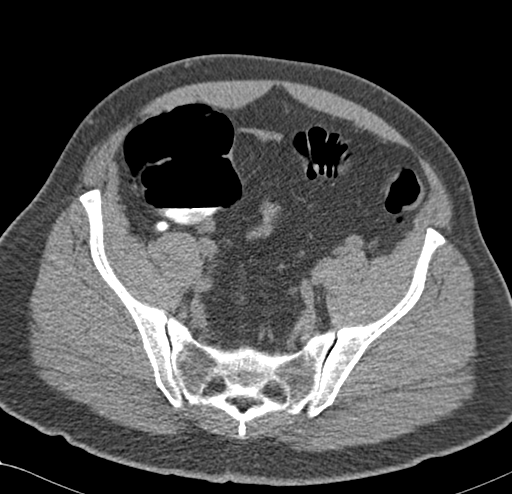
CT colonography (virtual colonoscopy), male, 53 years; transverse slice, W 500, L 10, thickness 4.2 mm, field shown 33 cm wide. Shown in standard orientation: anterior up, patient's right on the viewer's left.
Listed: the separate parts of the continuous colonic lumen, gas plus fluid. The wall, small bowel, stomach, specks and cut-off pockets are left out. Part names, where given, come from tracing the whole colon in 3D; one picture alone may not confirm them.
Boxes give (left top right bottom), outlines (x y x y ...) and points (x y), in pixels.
Patient supine (face up): fluid settles along the back wall.
The slice lies about 7 cm below the iliac crests. Colon lumen: 4 pieces.
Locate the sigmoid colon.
On the patient's left, (296 135 305 152), 0.6 cm wide, no fluid; on the patient's left, outline (316 128 320 129 324 133 324 146 327 145 332 135 337 135 333 143 333 147 337 147 339 149 342 146 344 147 344 149 337 157 331 161 330 174 328 174 327 161 323 159 321 167 313 153 309 133 311 130), 1.0 cm wide, gas-filled, no fluid.
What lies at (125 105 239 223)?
Cecum near the ascending colon, 4.2 cm wide, fluid fills about 10%, contrast-tagged, about 300 HU, up to 13 mm deep, fluid at (152 204 222 223).
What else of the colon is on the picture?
Junction of the sigmoid and descending colon, on the patient's left, outline (405 172 412 173 418 188 417 193 412 200 405 203 399 203 398 209 395 211 391 211 387 207 387 202 392 193 392 187), 1.5 cm wide, no fluid.